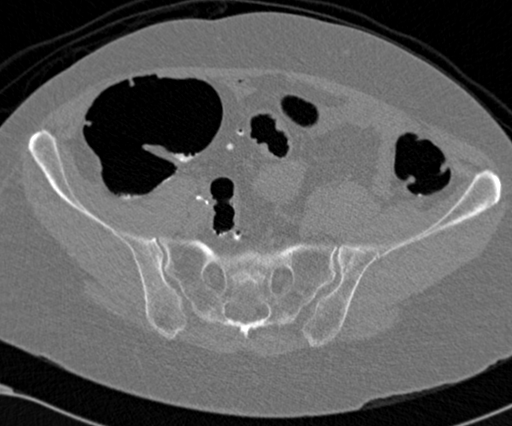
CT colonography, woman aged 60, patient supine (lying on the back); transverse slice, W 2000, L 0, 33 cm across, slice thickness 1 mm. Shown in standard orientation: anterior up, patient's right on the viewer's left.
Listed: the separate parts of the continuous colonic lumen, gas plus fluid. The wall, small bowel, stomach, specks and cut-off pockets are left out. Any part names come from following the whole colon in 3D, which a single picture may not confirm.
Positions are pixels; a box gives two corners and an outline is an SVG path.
Level: about 5 cm below the iliac crests. The open lumen of the colon shows in 5 places.
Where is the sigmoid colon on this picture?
Near the midline, x1=211 y1=178 x2=233 y2=233, 1.4 cm wide, gas only; near the midline, outline M260 115H266L271 119L274 123V129L277 132L282 133L286 139L285 144L287 148L283 155L279 156L275 154L269 149V145L265 141L258 142V139L251 135L252 119Z, 1.4 cm wide, no fluid.
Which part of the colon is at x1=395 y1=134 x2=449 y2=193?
Sigmoid-descending junction, 2.3 cm wide, no fluid.
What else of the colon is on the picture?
Cecum near the ascending colon, on the patient's right, x1=84 y1=75 x2=221 y2=198, 4.6 cm wide, under 5% fluid, tagged bright, near 480 HU, up to 6 mm deep, fluid at x1=173 y1=152 x2=193 y2=161.
Transverse colon, on the patient's left, x1=282 y1=97 x2=316 y2=124, 1.4 cm wide, filled with gas.